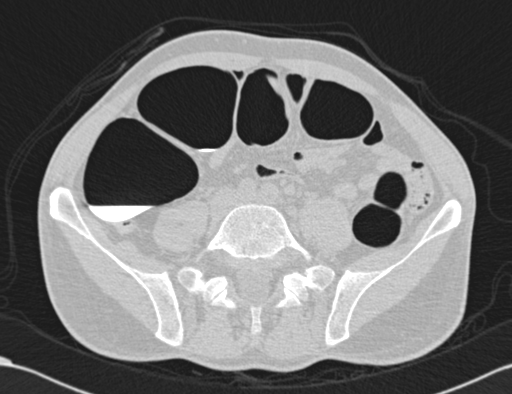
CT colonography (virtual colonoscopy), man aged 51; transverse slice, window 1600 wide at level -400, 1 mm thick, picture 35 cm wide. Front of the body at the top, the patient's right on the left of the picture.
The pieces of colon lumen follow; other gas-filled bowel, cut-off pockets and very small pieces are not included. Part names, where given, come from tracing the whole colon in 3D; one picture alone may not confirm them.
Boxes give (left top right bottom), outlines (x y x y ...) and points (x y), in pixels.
Position: supine, as the fluid layers on the posterior side.
Height: about 3 cm below the iliac crests. The open lumen of the colon shows in 7 places.
Cecum, on the patient's right, at (84 118 197 221): 5.8 cm wide, about 10% fluid, tagged bright, near 1010 HU, up to 12 mm deep, fluid at (89 204 151 221). Ascending colon near the cecum, on the patient's right, at (138 66 236 147): 5.1 cm wide, gas, with bright residue at its wall. Sigmoid colon, near the midline, at (237 69 287 144): 3.2 cm wide, gas only. Sigmoid colon, on the patient's left, at (287 75 304 100): 1.1 cm wide, gas-filled, no fluid. Sigmoid colon, on the patient's left, at (301 80 372 138): 3.7 cm wide, gas-filled, no fluid. Sigmoid-descending junction, on the patient's left, at (353 204 399 246): 2.7 cm wide, gas-filled, no fluid. Sigmoid-descending junction, on the patient's left, at (375 173 405 208): 1.9 cm wide, filled with gas.